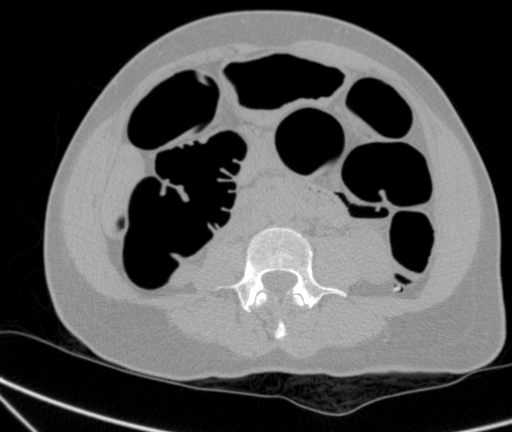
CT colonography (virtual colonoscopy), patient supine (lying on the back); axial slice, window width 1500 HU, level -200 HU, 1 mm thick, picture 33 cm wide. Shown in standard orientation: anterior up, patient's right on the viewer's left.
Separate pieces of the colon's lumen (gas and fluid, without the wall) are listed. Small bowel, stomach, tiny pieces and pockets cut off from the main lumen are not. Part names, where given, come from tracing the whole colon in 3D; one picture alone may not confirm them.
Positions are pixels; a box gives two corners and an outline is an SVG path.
The slice lies about 4 cm above the iliac crests. Colon lumen: 6 pieces.
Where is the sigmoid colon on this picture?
Near the midline, x1=276 y1=108 x2=343 y2=174, 3.7 cm wide, no fluid; on the patient's left, x1=342 y1=143 x2=430 y2=205, 3.2 cm wide, gas only.
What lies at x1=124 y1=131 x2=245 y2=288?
Hepatic flexure running into the ascending colon, 3.7 cm wide, gas-filled, no fluid.
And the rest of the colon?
Transverse colon, on the patient's right, outline M185 71H193L196 80L205 86L210 85L207 78L215 84L218 95L211 119L202 127L193 125L153 148L134 144L128 126L136 107L161 83Z, 3.4 cm wide, gas-filled, no fluid.
Transverse colon, on the patient's left, x1=347 y1=78 x2=411 y2=137, 2.7 cm wide, no fluid.
Descending colon, on the patient's left, x1=390 y1=212 x2=432 y2=271, 2.7 cm wide, filled with gas.